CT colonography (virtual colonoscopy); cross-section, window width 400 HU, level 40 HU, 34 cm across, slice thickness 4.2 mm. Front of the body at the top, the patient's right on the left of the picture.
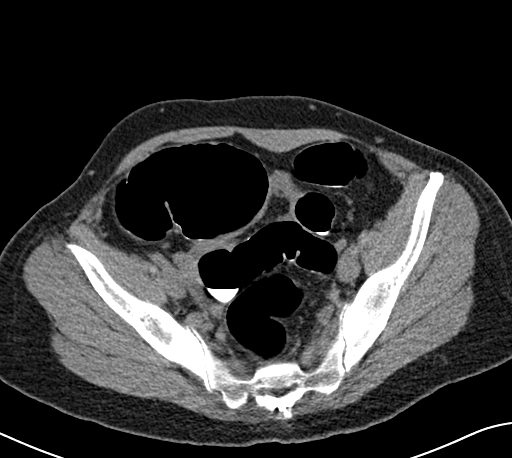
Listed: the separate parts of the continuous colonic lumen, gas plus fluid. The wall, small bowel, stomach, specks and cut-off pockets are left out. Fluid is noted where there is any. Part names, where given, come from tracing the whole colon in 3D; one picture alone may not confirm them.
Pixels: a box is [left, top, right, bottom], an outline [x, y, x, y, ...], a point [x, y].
The fluid lies against the posterior wall of the bowel, so the patient is supine (lying on the back).
The slice lies about 8 cm below the iliac crests. Colon lumen: 5 pieces.
| Part | Side | Place | Width | Content |
| --- | --- | --- | --- | --- |
| cecum | on the patient's right | [118, 145, 267, 238] | 5.7 cm | gas |
| sigmoid colon | across the midline | outline [287, 222, 295, 223, 333, 250, 335, 258, 329, 269, 300, 264, 302, 250, 296, 247, 292, 257, 282, 250, 280, 260, 241, 281, 226, 301, 208, 290, 200, 269, 205, 256, 218, 251, 231, 255, 263, 229] | 2.6 cm | about 5% fluid, contrast-tagged, about 930 HU, up to 11 mm deep, fluid at [207, 285, 236, 301] |
| sigmoid colon near the rectum | near the midline | outline [277, 277, 286, 278, 291, 283, 297, 293, 297, 303, 286, 313, 267, 314, 267, 318, 281, 328, 282, 339, 272, 351, 257, 350, 234, 334, 229, 324, 229, 309, 253, 286] | 2.6 cm | gas |
| sigmoid colon | on the patient's left | [295, 144, 354, 184] | 2.6 cm | gas |
| sigmoid colon | on the patient's left | [296, 194, 332, 230] | 2.2 cm | gas |